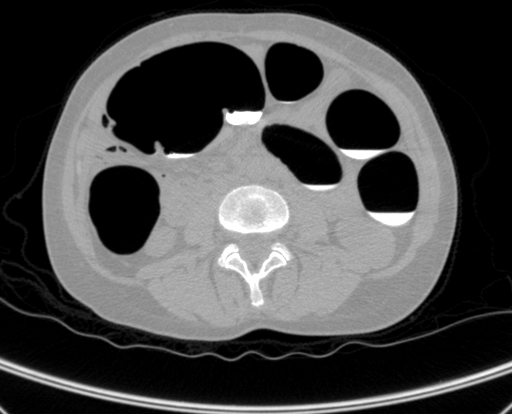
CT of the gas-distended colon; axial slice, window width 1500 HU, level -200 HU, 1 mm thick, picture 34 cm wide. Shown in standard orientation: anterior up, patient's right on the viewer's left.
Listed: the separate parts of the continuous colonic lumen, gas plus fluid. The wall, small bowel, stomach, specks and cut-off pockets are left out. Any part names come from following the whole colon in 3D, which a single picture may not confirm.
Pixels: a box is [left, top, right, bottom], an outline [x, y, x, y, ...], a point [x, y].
Position: supine, as the fluid layers on the back side.
Height: about 5 cm above the iliac crests. Colon lumen: 6 pieces.
1. Ascending colon, on the patient's right: [89, 166, 159, 253]; 4.5 cm wide; filled with gas.
2. Cecum, on the patient's right: [107, 42, 264, 157]; 6.1 cm wide; fluid fills about 5%, contrast-tagged, about 2970 HU, up to 11 mm deep, fluid at [228, 109, 260, 124] and [167, 151, 195, 157].
3. Sigmoid colon, on the patient's left: outline [275, 125, 300, 130, 325, 144, 334, 154, 340, 168, 337, 184, 325, 189, 304, 186, 288, 165, 268, 149, 263, 141, 265, 129]; 2.8 cm wide; fluid fills about 5%, tagged bright, near 560 HU, up to 5 mm deep, fluid at [303, 182, 337, 189].
4. Transverse colon, near the midline: [265, 43, 322, 100]; 3.4 cm wide; filled with gas.
5. Transverse colon, on the patient's left: [327, 90, 399, 158]; 4.1 cm wide; fluid fills about 10%, tagged bright, near 880 HU, up to 7 mm deep, fluid at [342, 148, 379, 158].
6. Descending colon, on the patient's left: [358, 152, 417, 225]; 3.8 cm wide; fluid fills about 15%, tagged bright, near 790 HU, up to 11 mm deep, fluid at [369, 210, 412, 225].
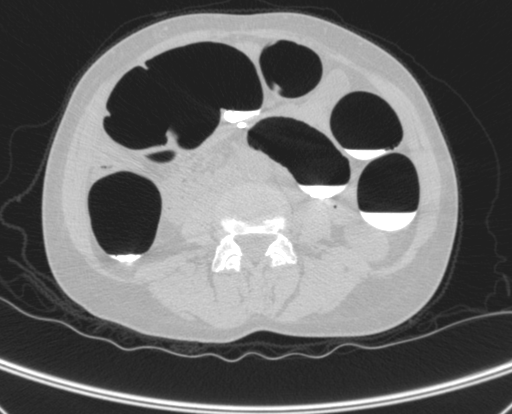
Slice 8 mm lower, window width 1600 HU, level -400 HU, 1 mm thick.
Colon lumen: 7 pieces.
1. Ascending colon, on the patient's right: [89, 172, 160, 261]; 4.5 cm wide; about 5% fluid, contrast-tagged, about 900 HU, up to 7 mm deep, fluid at [111, 252, 139, 261].
2. Cecum, on the patient's right: [104, 42, 261, 148]; 5.3 cm wide; under 5% fluid, tagged (1330 HU), up to 13 mm deep, fluid at [225, 108, 259, 127].
3. Upper cecum or lowest ascending colon, on the patient's right: [151, 152, 171, 160]; 0.6 cm wide; gas-filled, no fluid.
4. Sigmoid colon, on the patient's left: outline [269, 118, 292, 119, 322, 134, 347, 160, 349, 175, 342, 190, 325, 198, 311, 196, 285, 165, 250, 144, 249, 131]; 3.4 cm wide; about 10% fluid, contrast-tagged, about 1300 HU, up to 11 mm deep, fluid at [300, 183, 345, 198].
5. Transverse colon, near the midline: [260, 41, 321, 96]; 3.0 cm wide; gas only.
6. Transverse colon, on the patient's left: [331, 92, 401, 158]; 4.0 cm wide; 10% of it is fluid, tagged (880 HU), up to 7 mm deep, fluid at [346, 148, 384, 158].
7. Descending colon, on the patient's left: [358, 154, 418, 230]; 4.0 cm wide; fluid fills about 25%, tagged bright, near 790 HU, up to 14 mm deep, fluid at [361, 210, 414, 230].
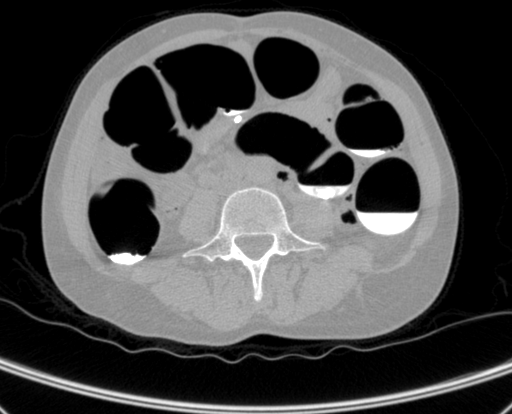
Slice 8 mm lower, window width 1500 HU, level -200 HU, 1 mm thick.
Colon lumen: 8 pieces.
1. Ascending colon, on the patient's right: [89, 179, 158, 264]; 4.0 cm wide; fluid fills about 10%, contrast-tagged, about 1880 HU, up to 9 mm deep, fluid at [110, 251, 144, 264].
2. Cecum near the ascending colon, on the patient's right: outline [139, 67, 147, 67, 160, 85, 174, 121, 169, 130, 176, 130, 176, 136, 190, 144, 187, 158, 174, 170, 156, 171, 142, 165, 132, 152, 139, 145, 137, 142, 121, 144, 105, 129, 104, 116, 115, 89]; 3.9 cm wide; gas-filled, no fluid.
3. Cecum, on the patient's right: [155, 45, 254, 127]; 4.2 cm wide; 5% of it is fluid, contrast-tagged, about 620 HU, up to 10 mm deep, fluid at [222, 108, 245, 122].
4. Sigmoid colon, on the patient's left: outline [266, 113, 297, 119, 315, 128, 329, 144, 306, 167, 306, 174, 337, 153, 351, 160, 352, 177, 342, 194, 327, 199, 308, 195, 299, 186, 299, 173, 289, 164, 266, 152, 245, 152, 240, 147, 239, 130]; 3.0 cm wide; fluid fills about 10%, tagged bright, near 630 HU, up to 12 mm deep, fluid at [299, 182, 348, 199].
5. Transverse colon, near the midline: [254, 38, 318, 97]; 3.7 cm wide; gas-filled, no fluid.
6. Transverse colon, on the patient's left: [336, 101, 402, 156]; 3.4 cm wide; fluid fills about 10%, tagged (810 HU), up to 7 mm deep, fluid at [350, 147, 389, 156].
7. Transverse colon, on the patient's left: [344, 85, 377, 102]; 1.0 cm wide; filled with gas.
8. Descending colon, on the patient's left: [356, 158, 418, 234]; 4.1 cm wide; fluid fills about 30%, contrast-tagged, about 810 HU, up to 16 mm deep, fluid at [358, 210, 417, 234].